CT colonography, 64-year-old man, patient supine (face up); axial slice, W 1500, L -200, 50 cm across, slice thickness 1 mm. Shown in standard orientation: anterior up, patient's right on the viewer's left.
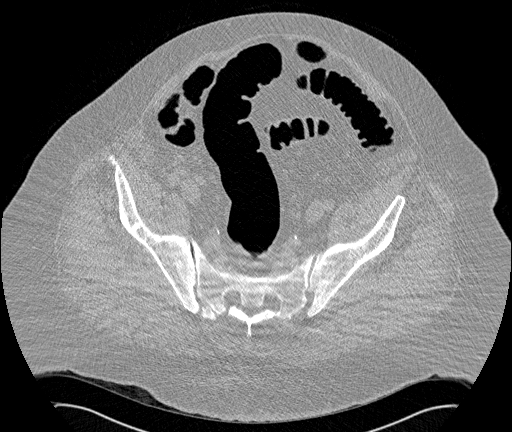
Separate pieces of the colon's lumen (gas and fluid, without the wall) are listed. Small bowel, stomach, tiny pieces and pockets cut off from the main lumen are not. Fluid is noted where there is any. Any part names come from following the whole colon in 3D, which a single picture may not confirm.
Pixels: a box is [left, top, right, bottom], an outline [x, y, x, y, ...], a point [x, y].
The slice lies about 10 cm below the iliac crests. 6 separate pieces of colon lumen.
1. Colonic loop, near the midline: outline [260, 44, 270, 44, 277, 50, 280, 70, 268, 83, 257, 82, 258, 90, 252, 96, 240, 95, 250, 103, 250, 110, 236, 121, 238, 125, 251, 125, 259, 143, 255, 151, 264, 155, 277, 189, 278, 228, 271, 243, 259, 252, 247, 250, 228, 233, 232, 200, 224, 188, 219, 166, 205, 144, 203, 110, 220, 71, 240, 52]; 4.9 cm wide.
2. Colonic loop, on the patient's left: outline [295, 119, 298, 119, 302, 125, 301, 126, 303, 138, 296, 138, 293, 135, 288, 141, 287, 145, 281, 140, 278, 142, 280, 148, 273, 148, 271, 145, 270, 135, 271, 127, 273, 126, 276, 129, 283, 122, 291, 129, 291, 123]; 1.5 cm wide.
3. Colonic loop, on the patient's left: [297, 76, 305, 87]; 0.5 cm wide.
4. Colonic loop, on the patient's left: [307, 118, 313, 136]; 0.5 cm wide.
5. Colonic loop, on the patient's left: outline [317, 69, 324, 70, 324, 84, 330, 72, 335, 72, 360, 89, 360, 93, 379, 110, 378, 116, 386, 122, 383, 127, 386, 130, 392, 129, 390, 142, 363, 146, 362, 143, 367, 139, 359, 138, 358, 134, 361, 131, 352, 125, 352, 117, 346, 116, 346, 111, 341, 110, 343, 104, 335, 104, 330, 96, 325, 97, 323, 88, 319, 93, 312, 91, 311, 72]; 2.7 cm wide.
6. Colonic loop, on the patient's left: [318, 121, 328, 134]; 0.9 cm wide.